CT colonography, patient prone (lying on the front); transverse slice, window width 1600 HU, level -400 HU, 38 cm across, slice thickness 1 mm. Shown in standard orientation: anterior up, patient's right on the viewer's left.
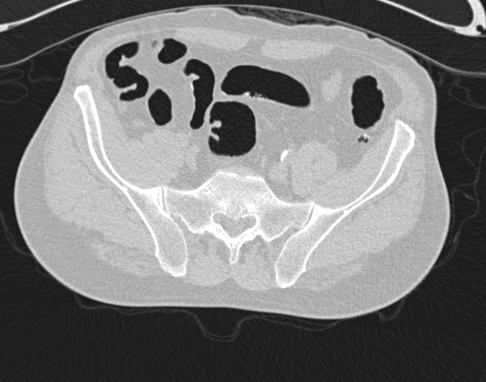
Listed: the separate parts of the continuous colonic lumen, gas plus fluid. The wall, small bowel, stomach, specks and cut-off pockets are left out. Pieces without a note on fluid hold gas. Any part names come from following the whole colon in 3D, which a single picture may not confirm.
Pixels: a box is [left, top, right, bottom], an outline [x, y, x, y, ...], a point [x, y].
Height: about 6 cm below the top of the iliac crests. 3 separate pieces of colon lumen.
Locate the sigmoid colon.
Near the midline, [209, 102, 254, 155], 2.8 cm wide; near the midline, outline [238, 66, 254, 66, 290, 77, 304, 88, 308, 103, 293, 105, 262, 96, 256, 91, 251, 95, 249, 90, 239, 94, 227, 93, 222, 89, 223, 81, 228, 73], 2.1 cm wide; sigmoid colon near the descending colon, on the patient's left, [352, 76, 383, 127], 2.3 cm wide.